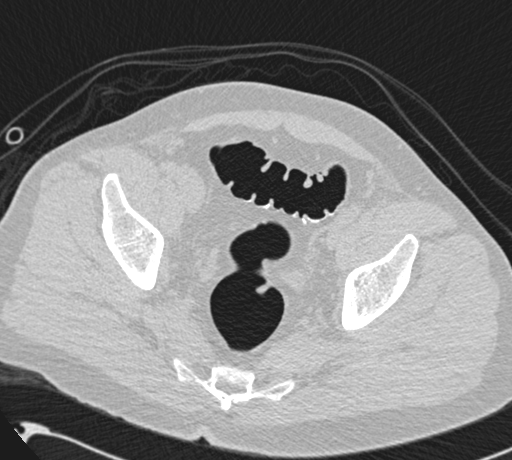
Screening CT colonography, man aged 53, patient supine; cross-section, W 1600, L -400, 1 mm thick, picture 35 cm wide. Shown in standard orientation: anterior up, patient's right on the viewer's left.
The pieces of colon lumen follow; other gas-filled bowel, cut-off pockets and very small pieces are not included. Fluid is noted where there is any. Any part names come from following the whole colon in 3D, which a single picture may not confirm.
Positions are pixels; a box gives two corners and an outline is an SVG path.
Level: about 11 cm below the iliac crests. Colon lumen: 2 pieces.
| Part | Side | Place | Width | Content |
| --- | --- | --- | --- | --- |
| sigmoid colon | near the midline | outline M243 142L263 151L267 161L259 168L262 173L277 162L285 167L283 181L293 169L305 174L302 183L305 189L312 186L314 175L321 183L331 169L340 167L345 178L343 198L332 211L325 207L324 215L315 218L305 212L300 216L298 210L291 213L282 206L275 207L272 197L264 204H257L255 192L247 199L236 196L231 189L235 182L232 179L223 182L210 152L214 147L221 149Z | 2.6 cm | gas, with bright residue at its wall |
| rectum near the sigmoid colon | near the midline | outline M268 223L286 232L288 247L279 257L261 259L254 272L264 282L254 291L262 296L270 288L275 289L281 295L282 313L264 340L248 349L234 348L214 321L211 296L223 279L240 269L231 251L233 242Z | 3.8 cm | gas |